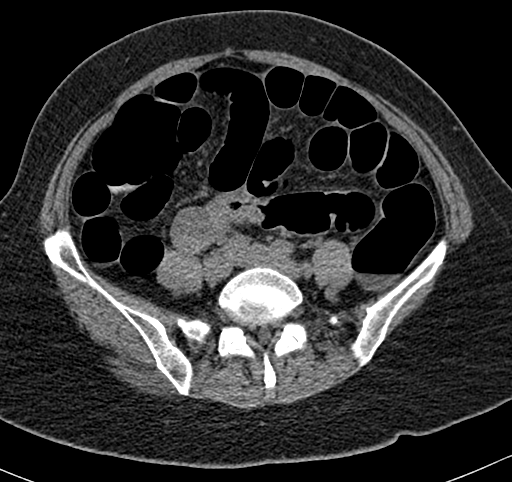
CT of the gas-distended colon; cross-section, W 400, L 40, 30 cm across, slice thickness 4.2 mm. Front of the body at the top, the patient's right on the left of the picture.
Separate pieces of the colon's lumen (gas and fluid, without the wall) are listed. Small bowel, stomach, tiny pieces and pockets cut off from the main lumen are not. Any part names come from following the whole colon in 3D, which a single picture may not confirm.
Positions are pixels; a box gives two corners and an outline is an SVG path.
The fluid lies against the posterior wall of the bowel, so the patient is supine (face up).
Level: about 3 cm below the top of the iliac crests. 2 separate pieces of colon lumen.
| Part | Side | Place | Width | Content |
| --- | --- | --- | --- | --- |
| cecum | on the patient's right | x1=95 y1=96 x2=178 y2=184 | 3.5 cm | gas only |
| junction of the sigmoid and descending colon | on the patient's left | outline M411 185L420 186L430 199L431 232L405 266L395 270L399 273L395 279L381 288H370L356 276L359 270L353 265L355 250L383 220L389 219L384 205L387 197Z | 2.9 cm | fluid fills about 10%, untagged (0 HU), up to 12 mm deep, fluid at x1=356 y1=270 x2=399 y2=289 |
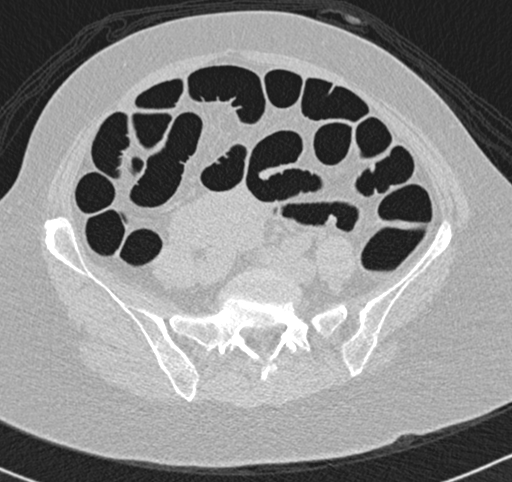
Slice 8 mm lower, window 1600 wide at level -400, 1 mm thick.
Colon lumen: 3 pieces.
| Part | Side | Place | Width | Content |
| --- | --- | --- | --- | --- |
| cecum | on the patient's right | x1=133 y1=114 x2=170 y2=146 | 1.6 cm | gas-filled, no fluid |
| junction of the sigmoid and descending colon | on the patient's left | x1=362 y1=228 x2=423 y2=269 | 2.2 cm | gas only |
| junction of the sigmoid and descending colon | on the patient's left | x1=379 y1=185 x2=430 y2=221 | 2.1 cm | filled with gas |
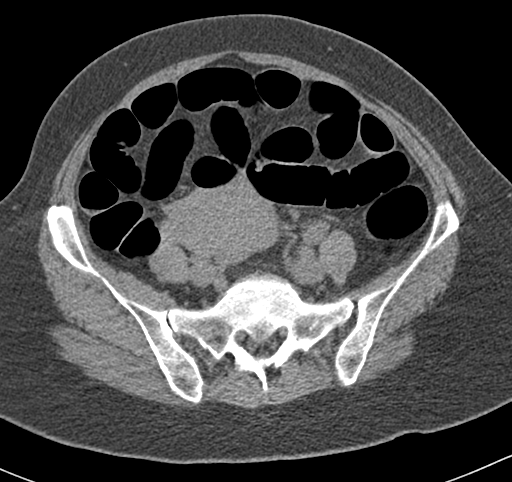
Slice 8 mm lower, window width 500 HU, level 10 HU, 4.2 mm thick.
One piece of colon lumen.
| Part | Side | Place | Width | Content |
| --- | --- | --- | --- | --- |
| sigmoid colon near the descending colon | on the patient's left | x1=368 y1=187 x2=425 y2=235 | 2.4 cm | gas only |